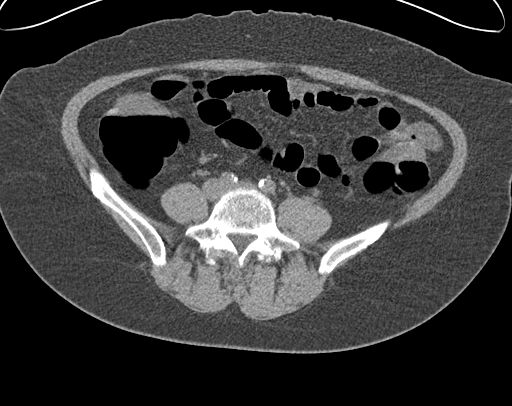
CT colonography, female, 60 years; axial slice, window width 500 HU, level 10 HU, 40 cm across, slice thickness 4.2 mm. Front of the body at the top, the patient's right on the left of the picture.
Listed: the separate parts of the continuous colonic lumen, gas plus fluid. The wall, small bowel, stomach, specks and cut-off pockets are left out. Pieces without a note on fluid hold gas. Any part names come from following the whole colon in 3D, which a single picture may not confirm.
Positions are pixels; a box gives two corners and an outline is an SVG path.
Patient prone: fluid settles along the front wall.
The slice lies about 1 cm below the iliac crests. 3 separate pieces of colon lumen.
| Part | Side | Place | Width | Content |
| --- | --- | --- | --- | --- |
| ascending colon | on the patient's right | x1=100 y1=94 x2=175 y2=177 | 5.0 cm | about 25% fluid, untagged (40 HU), up to 20 mm deep, fluid at x1=105 y1=94 x2=173 y2=118 |
| ascending colon | on the patient's right | x1=176 y1=120 x2=185 y2=136 | 0.5 cm | gas |
| junction of the sigmoid and descending colon | on the patient's left | outline M396 144L403 148L414 145L418 147L417 151L426 159L430 168L424 175L425 181L420 186L410 189L401 187L400 179L408 180L409 178L401 169L400 164L402 162L399 160L390 165L393 173L389 182L381 187H369L366 183V177L370 170L379 164L380 158L385 152L388 149L391 150Z | 1.8 cm | 40% of it is fluid, untagged (40 HU), fluid at x1=380 y1=144 x2=430 y2=172 |